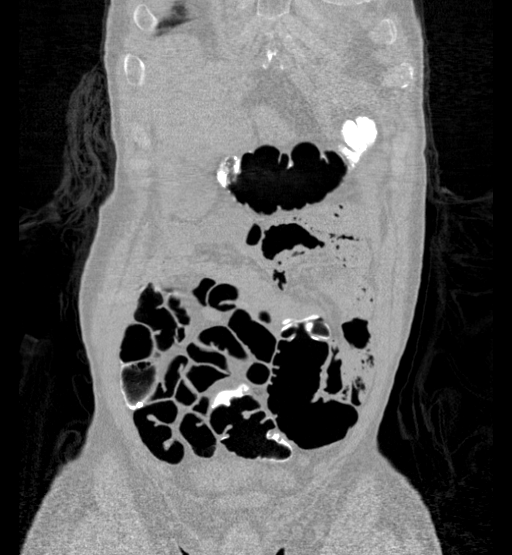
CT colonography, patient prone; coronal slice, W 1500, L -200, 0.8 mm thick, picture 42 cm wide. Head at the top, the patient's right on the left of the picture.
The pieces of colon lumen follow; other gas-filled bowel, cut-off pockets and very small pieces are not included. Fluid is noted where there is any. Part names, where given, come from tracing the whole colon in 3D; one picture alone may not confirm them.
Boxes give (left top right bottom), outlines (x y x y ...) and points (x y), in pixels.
Colon lumen: 6 pieces.
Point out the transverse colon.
On the patient's left, outline (305 142 316 147 320 160 328 161 326 152 334 152 345 167 338 184 317 201 306 201 289 209 277 204 274 210 265 213 256 211 247 201 238 200 217 179 226 157 237 158 239 176 243 155 253 154 263 146 278 151 278 164 286 155 287 170 294 164 292 151), 4.0 cm wide, 5% of it is fluid, tagged (420 HU), fluid at (217 160 240 185); on the patient's left, (339 116 377 162), 2.7 cm wide, fluid-filled, almost no gas, tagged (1060 HU).
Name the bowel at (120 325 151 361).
Cecum, 2.3 cm wide.
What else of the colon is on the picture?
Cecum, on the patient's right, (120 362 152 408), 2.1 cm wide, gas-filled; some tagged residue lies along the wall.
Sigmoid colon, near the midline, outline (239 388 245 388 241 393 258 406 252 412 242 413 242 417 248 419 262 412 264 415 258 421 260 424 270 418 274 426 268 430 269 434 265 438 269 440 274 436 289 445 291 453 285 460 245 457 230 450 221 441 230 436 227 432 233 424 226 424 220 433 214 429 210 421 217 408 213 406 214 399 220 392), 2.9 cm wide, about 10% fluid, contrast-tagged, about 890 HU, fluid at (214 389 244 408).
Sigmoid colon, on the patient's left, outline (313 313 320 315 329 335 311 339 325 343 327 354 319 366 318 387 309 401 315 403 321 398 323 403 348 405 357 416 341 438 303 448 280 429 278 415 268 407 267 389 273 384 272 377 277 376 273 368 280 367 273 363 281 352 279 342 290 342 296 337 282 335 282 322), 3.7 cm wide, 10% of it is fluid, tagged (210 HU), fluid at (281 313 329 338).